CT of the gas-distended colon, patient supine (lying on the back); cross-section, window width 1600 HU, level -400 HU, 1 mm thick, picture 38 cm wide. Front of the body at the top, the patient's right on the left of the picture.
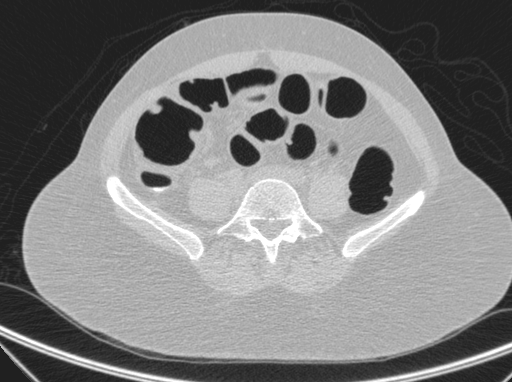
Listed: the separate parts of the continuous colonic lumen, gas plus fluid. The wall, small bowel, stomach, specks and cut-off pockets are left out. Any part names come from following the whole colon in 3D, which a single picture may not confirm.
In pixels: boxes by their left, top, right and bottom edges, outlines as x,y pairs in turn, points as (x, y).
Height: about 1 cm below the iliac crests. Colon lumen: 7 pieces.
1. Cecum near the ascending colon, on the patient's right: (l=136, t=99, r=201, b=164); 3.5 cm wide; no fluid.
2. Cecum-ascending junction, on the patient's right: (l=142, t=173, r=169, b=185); 0.8 cm wide; gas-filled, no fluid.
3. Sigmoid colon, near the midline: (l=231, t=136, r=258, b=164); 1.6 cm wide; gas-filled, no fluid.
4. Sigmoid colon, near the midline: (l=247, t=109, r=285, b=139); 2.0 cm wide; gas only.
5. Sigmoid colon, near the midline: (l=279, t=75, r=308, b=112); 2.2 cm wide; gas only.
6. Sigmoid colon, on the patient's left: (l=326, t=78, r=365, b=117); 2.7 cm wide; no fluid.
7. Junction of the sigmoid and descending colon, on the patient's left: (l=349, t=148, r=392, b=213); 2.8 cm wide; filled with gas.